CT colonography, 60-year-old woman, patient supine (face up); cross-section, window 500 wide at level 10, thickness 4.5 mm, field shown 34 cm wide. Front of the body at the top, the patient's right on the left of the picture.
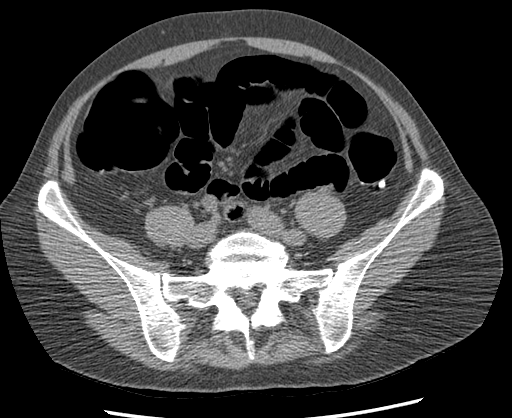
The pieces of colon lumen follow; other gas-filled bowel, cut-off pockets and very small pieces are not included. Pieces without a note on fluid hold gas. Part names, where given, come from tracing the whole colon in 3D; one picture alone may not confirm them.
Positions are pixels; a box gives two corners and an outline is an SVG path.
The slice lies about 4 cm below the top of the iliac crests. The open lumen of the colon shows in 4 places.
1. Upper cecum or lowest ascending colon, on the patient's right: outline M81 139H83L84 142L89 146L104 166L94 167L84 160L79 148Z; 0.8 cm wide.
2. Cecum near the ascending colon, on the patient's right: outline M108 87L123 93L117 101L121 105L149 106L160 101L172 113L177 124L174 135L166 131L161 115L153 127L155 137L165 149L155 164L130 169L120 166L86 127L95 103Z; 3.6 cm wide.
3. Cecum, on the patient's right: x1=123 y1=73 x2=150 y2=88; 0.8 cm wide.
4. Junction of the sigmoid and descending colon, on the patient's left: x1=350 y1=136 x2=394 y2=180; 2.1 cm wide.